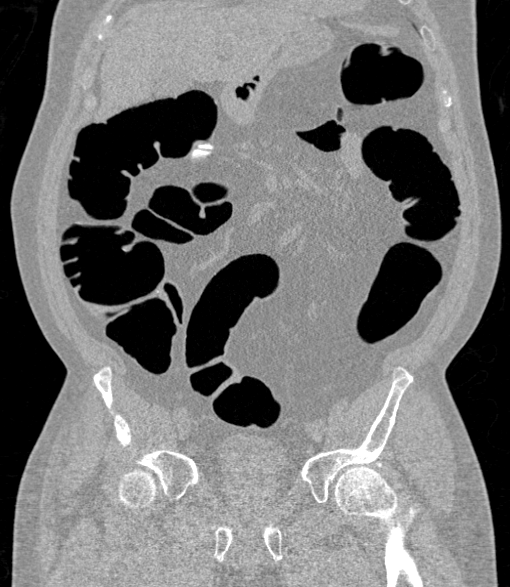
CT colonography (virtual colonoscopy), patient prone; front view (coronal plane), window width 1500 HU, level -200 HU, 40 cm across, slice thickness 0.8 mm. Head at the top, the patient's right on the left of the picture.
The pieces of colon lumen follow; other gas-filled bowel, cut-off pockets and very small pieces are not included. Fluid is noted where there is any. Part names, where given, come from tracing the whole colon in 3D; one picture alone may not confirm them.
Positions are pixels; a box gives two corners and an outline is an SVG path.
Colon lumen: 9 pieces.
1. Upper cecum or lowest ascending colon, on the patient's right: x1=60 y1=225 x2=163 y2=304; 4.4 cm wide.
2. Transverse colon running into the hepatic flexure, on the patient's right: outline M192 90L205 93L215 106V124L210 134L194 139L186 154L179 157L163 156L161 143L156 139L152 143L157 154L154 163L143 168L138 162L135 175L121 169L119 172L129 179V184L123 198L125 207L119 216L96 218L71 197L70 165L72 161L80 162L74 152L83 128L106 125L126 110L155 100L176 99Z; 4.0 cm wide.
3. Cecum, on the patient's right: outline M154 298L164 302L175 326L170 338L169 364L165 371L159 373L143 367L106 332L109 323L125 315L133 305Z; 4.1 cm wide.
4. Sigmoid colon, near the midline: outline M254 254L266 255L274 261L278 272L276 286L262 297L255 295L243 308L235 324L228 328L222 353L204 363L188 366L187 329L204 290L232 261Z; 3.4 cm wide.
5. Sigmoid colon, on the patient's right: outline M220 363L228 367L231 372L228 377L223 380L214 390L209 394H204L192 386L191 375Z; 1.9 cm wide.
6. Rectosigmoid region, near the midline: x1=213 y1=377 x2=279 y2=426; 3.3 cm wide.
7. Splenic flexure, on the patient's left: x1=341 y1=44 x2=422 y2=103; 3.6 cm wide.
8. Sigmoid colon near the descending colon, on the patient's left: outline M400 243L429 252L438 262L441 275L410 319L394 332L369 342L359 333L360 312L384 257Z; 4.3 cm wide.
9. Descending colon, on the patient's left: outline M381 127L419 133L448 169L459 214L453 217V226L439 238L418 239L406 233V226L411 223L403 214L420 198L396 199L389 186L392 179L379 177L365 162L363 141Z; 4.2 cm wide.